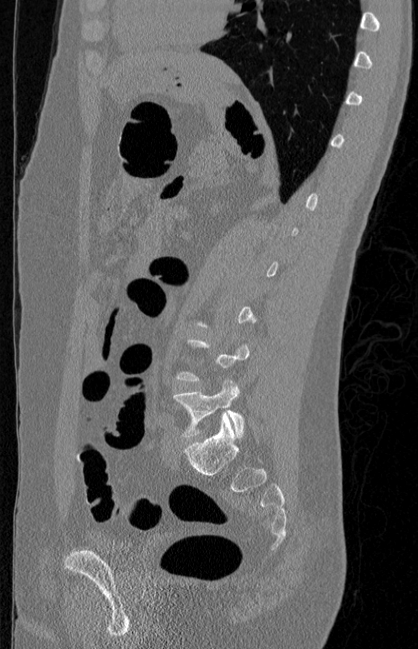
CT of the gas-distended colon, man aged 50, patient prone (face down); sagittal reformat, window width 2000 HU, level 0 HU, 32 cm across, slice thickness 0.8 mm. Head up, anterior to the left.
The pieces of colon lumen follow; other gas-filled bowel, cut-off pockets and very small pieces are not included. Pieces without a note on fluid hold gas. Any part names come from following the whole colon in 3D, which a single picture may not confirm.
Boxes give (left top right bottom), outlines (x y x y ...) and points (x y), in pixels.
The plane lies 3 cm left of the midline. The open lumen of the colon shows in 5 places.
1. Loop of colon: outline (91 449 98 452 104 460 104 472 107 477 104 484 110 486 110 498 113 503 109 517 103 521 96 521 91 510 101 502 102 497 98 496 91 502 88 500 87 492 89 487 85 482 85 463 81 458 77 457); 1.6 cm wide.
2. Loop of colon: (116 102 176 177); 3.6 cm wide.
3. Loop of colon: (130 499 161 529); 1.9 cm wide.
4. Rectum: (161 535 241 580); 3.3 cm wide.
5. Loop of colon: outline (180 486 189 486 197 489 211 498 224 515 226 519 224 522 219 524 209 521 196 521 195 519 193 521 181 519 171 509 169 500 173 490); 2.5 cm wide.